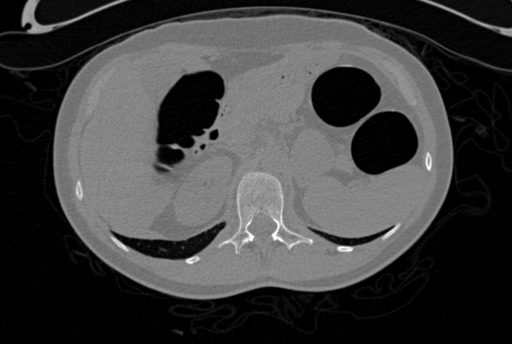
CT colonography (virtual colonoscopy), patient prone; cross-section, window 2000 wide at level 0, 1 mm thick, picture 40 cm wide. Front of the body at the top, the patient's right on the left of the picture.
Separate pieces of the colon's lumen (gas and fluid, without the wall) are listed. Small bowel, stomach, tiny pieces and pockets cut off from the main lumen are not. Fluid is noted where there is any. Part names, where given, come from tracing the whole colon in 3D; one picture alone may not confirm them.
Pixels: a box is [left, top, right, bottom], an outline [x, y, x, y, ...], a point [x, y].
The slice lies about 13 cm above the iliac crests. 3 separate pieces of colon lumen.
1. Transverse colon running into the right colic (hepatic) flexure, on the patient's right: outline [206, 71, 217, 74, 222, 80, 223, 93, 220, 98, 214, 99, 218, 104, 216, 115, 208, 127, 201, 129, 201, 134, 190, 136, 192, 145, 166, 143, 164, 145, 172, 150, 180, 150, 182, 158, 170, 164, 163, 162, 158, 155, 163, 145, 157, 141, 161, 104, 183, 76]; 4.0 cm wide.
2. Transverse colon near the left colic (splenic) flexure, on the patient's left: [312, 67, 380, 126]; 4.5 cm wide.
3. Descending colon, on the patient's left: [351, 112, 417, 173]; 4.3 cm wide.